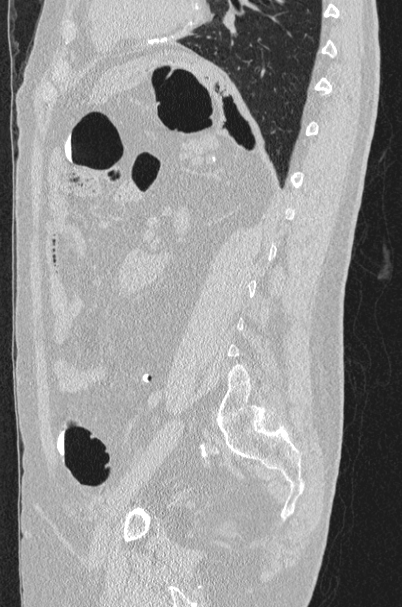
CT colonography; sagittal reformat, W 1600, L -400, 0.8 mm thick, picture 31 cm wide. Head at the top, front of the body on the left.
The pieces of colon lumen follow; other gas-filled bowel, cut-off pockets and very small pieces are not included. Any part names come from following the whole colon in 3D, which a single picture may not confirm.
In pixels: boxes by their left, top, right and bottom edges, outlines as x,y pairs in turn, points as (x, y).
Position: prone, as the fluid layers on the anterior side.
The plane lies 4 cm left of the midline. 3 separate pieces of colon lumen.
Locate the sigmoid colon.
(l=57, t=427, r=108, b=485), 3.0 cm wide, about 10% fluid, contrast-tagged, about 1070 HU, up to 7 mm deep, fluid at (l=57, t=431, r=65, b=458).
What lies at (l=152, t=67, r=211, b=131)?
Descending colon near the left colic (splenic) flexure, 3.8 cm wide, gas only.
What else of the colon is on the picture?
Transverse colon, (l=65, t=113, r=122, b=168), 3.7 cm wide, 5% of it is fluid, contrast-tagged, about 960 HU, up to 6 mm deep, fluid at (l=65, t=138, r=72, b=160).